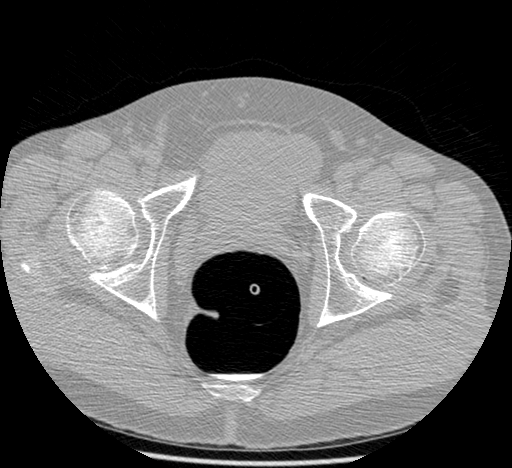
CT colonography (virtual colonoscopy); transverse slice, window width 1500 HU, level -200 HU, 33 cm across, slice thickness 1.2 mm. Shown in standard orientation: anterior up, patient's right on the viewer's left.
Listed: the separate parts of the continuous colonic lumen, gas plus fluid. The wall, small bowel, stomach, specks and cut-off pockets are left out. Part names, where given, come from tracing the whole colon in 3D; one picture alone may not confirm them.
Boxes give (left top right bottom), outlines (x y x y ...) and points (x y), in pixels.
Position: supine (lying on the back), as the fluid layers on the back side.
The slice lies about 14 cm below the top of the iliac crests. One piece of colon lumen.
| Part | Side | Place | Width | Content |
| --- | --- | --- | --- | --- |
| rectum | near the midline | (186 251 299 379) | 5.2 cm | under 5% fluid, tagged (840 HU), up to 5 mm deep, fluid at (209 372 262 379) |